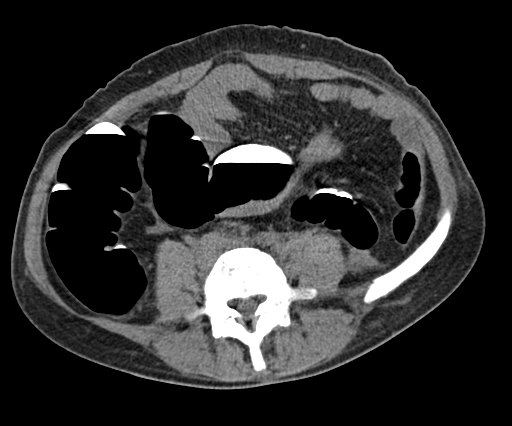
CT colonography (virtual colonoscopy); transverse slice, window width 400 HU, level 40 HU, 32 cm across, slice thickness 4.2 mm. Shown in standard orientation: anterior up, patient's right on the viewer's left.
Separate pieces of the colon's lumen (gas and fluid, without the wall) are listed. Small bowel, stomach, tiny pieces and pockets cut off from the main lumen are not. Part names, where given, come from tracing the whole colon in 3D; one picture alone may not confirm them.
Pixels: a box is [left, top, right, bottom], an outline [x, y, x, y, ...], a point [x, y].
Position: prone, as the fluid layers on the anterior side.
Level: at the iliac crests. 4 separate pieces of colon lumen.
Loop of colon, on the patient's right, at [47, 123, 144, 311]: 3.8 cm wide, a little fluid, tagged (1330 HU), up to 9 mm deep, fluid at [87, 123, 122, 136]. Loop of colon, on the patient's right, at outline [166, 116, 190, 130, 186, 140, 201, 145, 206, 159, 196, 167, 206, 168, 207, 185, 214, 178, 219, 156, 245, 145, 281, 153, 288, 161, 282, 182, 271, 195, 251, 195, 245, 201, 225, 205, 196, 225, 168, 221, 157, 208, 147, 176, 151, 128, 157, 118]: 3.4 cm wide, fluid fills about 10%, contrast-tagged, about 1110 HU, up to 13 mm deep, fluid at [215, 145, 288, 165]. Loop of colon, on the patient's left, at [295, 201, 305, 218]: 0.6 cm wide, gas only. Loop of colon, on the patient's left, at outline [322, 190, 348, 194, 350, 206, 359, 207, 368, 215, 376, 230, 375, 238, 369, 245, 363, 247, 354, 244, 342, 227, 333, 227, 328, 224, 327, 216, 318, 221, 309, 220, 312, 200]: 1.8 cm wide, about 5% fluid, contrast-tagged, about 1060 HU, up to 6 mm deep, fluid at [324, 190, 350, 198].
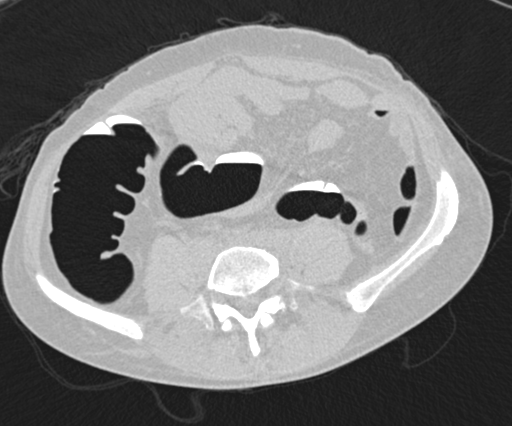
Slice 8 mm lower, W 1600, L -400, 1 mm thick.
Colon lumen: 3 pieces.
Loop of colon, on the patient's right, at outline [116, 115, 139, 121, 155, 149, 153, 155, 145, 154, 143, 166, 135, 168, 144, 179, 139, 191, 120, 183, 114, 185, 130, 196, 134, 204, 128, 213, 112, 212, 122, 220, 123, 227, 119, 235, 110, 235, 117, 241, 116, 247, 103, 250, 99, 259, 122, 254, 130, 262, 132, 276, 116, 298, 102, 302, 77, 290, 60, 269, 50, 238, 52, 206, 53, 196, 60, 190, 55, 184, 61, 180, 58, 174, 69, 149, 95, 124]: 3.9 cm wide, fluid fills about 5%, contrast-tagged, about 1150 HU, fluid at [84, 115, 140, 135]. Loop of colon, on the patient's right, at [161, 146, 262, 217]: 3.0 cm wide, fluid fills about 10%, tagged bright, near 1110 HU, up to 8 mm deep, fluid at [216, 153, 262, 165]. Loop of colon, on the patient's left, at outline [315, 181, 330, 183, 339, 190, 343, 202, 349, 203, 355, 211, 350, 222, 344, 222, 340, 212, 332, 217, 314, 212, 301, 220, 287, 218, 278, 212, 277, 205, 289, 189]: 2.0 cm wide, fluid fills about 20%, contrast-tagged, about 1170 HU, up to 8 mm deep, fluid at [288, 181, 339, 193].
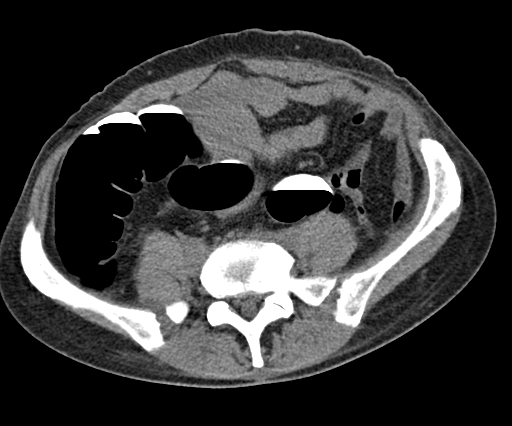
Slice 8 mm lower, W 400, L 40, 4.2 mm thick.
Colon lumen: 3 pieces.
Loop of colon, on the patient's right, at outline [154, 106, 179, 110, 187, 134, 197, 147, 193, 152, 185, 148, 181, 159, 159, 177, 149, 178, 146, 167, 141, 166, 140, 176, 131, 177, 139, 185, 135, 190, 107, 180, 112, 189, 129, 198, 130, 206, 124, 214, 110, 213, 120, 221, 120, 233, 108, 240, 114, 245, 113, 251, 94, 264, 99, 269, 109, 266, 106, 276, 101, 281, 91, 281, 69, 266, 57, 241, 58, 187, 65, 161, 84, 132, 99, 121, 119, 113, 137, 115]: 3.9 cm wide, fluid fills about 5%, tagged (1050 HU), fluid at outline [154, 106, 167, 106, 175, 108, 182, 113, 182, 116, 172, 113, 145, 113, 138, 117, 137, 125, 130, 123, 109, 123, 100, 126, 98, 128, 98, 134, 84, 135, 84, 132, 90, 127, 111, 115, 119, 113, 137, 115, 141, 110]. Loop of colon, near the midline, at [171, 161, 249, 208]: 2.6 cm wide, filled with gas. Loop of colon, on the patient's left, at [268, 175, 330, 220]: 2.4 cm wide, about 35% fluid, tagged bright, near 1090 HU, up to 11 mm deep, fluid at [274, 175, 330, 192].